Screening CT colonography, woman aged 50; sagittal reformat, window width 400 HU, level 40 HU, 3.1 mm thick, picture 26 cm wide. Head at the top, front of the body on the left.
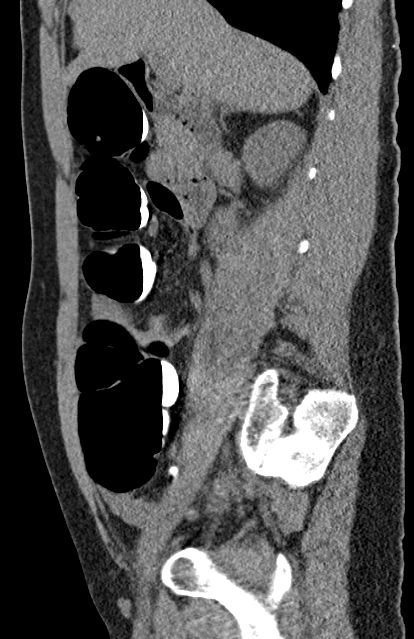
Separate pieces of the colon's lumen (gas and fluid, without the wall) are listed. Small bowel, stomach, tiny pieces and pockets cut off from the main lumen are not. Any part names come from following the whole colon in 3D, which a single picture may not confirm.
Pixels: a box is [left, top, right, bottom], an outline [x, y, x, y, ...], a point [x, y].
Patient supine: fluid settles along the posterior wall.
The plane lies 4 cm right of the midline. The open lumen of the colon shows in 4 places.
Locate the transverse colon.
[77, 166, 147, 229], 3.4 cm wide, about 5% fluid, contrast-tagged, about 1260 HU, up to 6 mm deep, fluid at [138, 190, 147, 226]; [85, 246, 155, 300], 2.9 cm wide, about 20% fluid, tagged bright, near 690 HU, up to 11 mm deep, fluid at [138, 247, 155, 299].
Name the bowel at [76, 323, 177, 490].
Cecum, 5.0 cm wide, fluid fills about 5%, tagged bright, near 920 HU, up to 13 mm deep, fluid at [158, 361, 177, 405] and [160, 409, 168, 434].
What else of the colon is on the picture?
Hepatic flexure running into the ascending colon, [69, 69, 141, 153], 3.8 cm wide, gas, with bright residue at its wall.